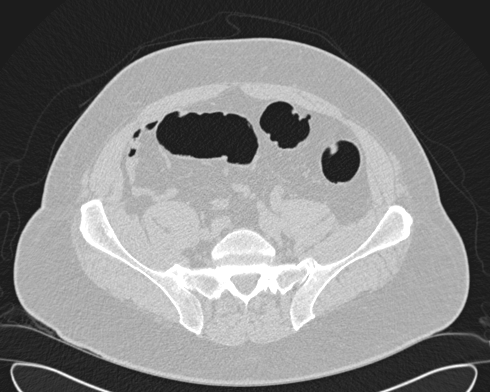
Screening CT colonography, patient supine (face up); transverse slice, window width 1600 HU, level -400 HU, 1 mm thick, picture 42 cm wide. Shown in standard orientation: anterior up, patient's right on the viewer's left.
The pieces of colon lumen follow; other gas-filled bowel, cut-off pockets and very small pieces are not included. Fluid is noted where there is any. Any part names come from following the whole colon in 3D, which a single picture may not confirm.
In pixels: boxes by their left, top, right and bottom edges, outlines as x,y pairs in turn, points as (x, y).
Level: about 5 cm below the top of the iliac crests. 3 separate pieces of colon lumen.
| Part | Side | Place | Width |
| --- | --- | --- | --- |
| sigmoid colon | on the patient's right | (l=157, t=112, r=257, b=163) | 3.7 cm |
| sigmoid colon | on the patient's left | (l=260, t=102, r=309, b=147) | 2.6 cm |
| sigmoid-descending junction | on the patient's left | (l=322, t=141, r=359, b=182) | 2.5 cm |